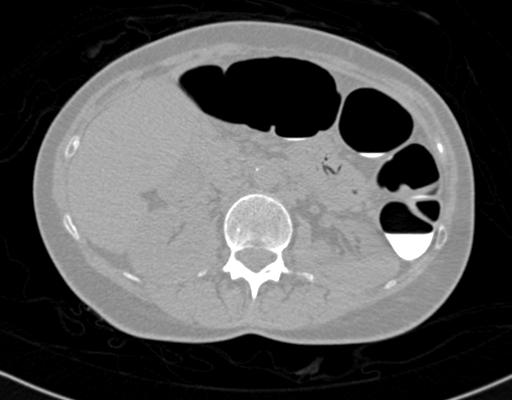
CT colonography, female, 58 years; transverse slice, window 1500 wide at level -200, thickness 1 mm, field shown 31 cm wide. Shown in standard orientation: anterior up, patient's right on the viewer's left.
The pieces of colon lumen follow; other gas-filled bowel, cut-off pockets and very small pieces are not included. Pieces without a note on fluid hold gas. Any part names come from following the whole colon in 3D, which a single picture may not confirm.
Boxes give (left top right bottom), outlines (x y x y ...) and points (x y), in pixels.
Position: supine (face up), as the fluid layers on the posterior side.
Level: about 8 cm above the top of the iliac crests. Colon lumen: 5 pieces.
1. Loop of colon, across the midline: (180 57 340 136); 4.5 cm wide; gas-filled; some tagged residue lies along the wall.
2. Loop of colon, on the patient's left: (339 89 412 156); 3.8 cm wide; under 5% fluid, tagged bright, near 840 HU, up to 3 mm deep, fluid at (360 152 382 156).
3. Loop of colon, on the patient's left: (378 144 438 190); 2.4 cm wide.
4. Loop of colon, on the patient's left: (380 203 432 259); 2.4 cm wide; fluid fills about 50%, tagged bright, near 1470 HU, up to 18 mm deep, fluid at (386 231 432 259).
5. Loop of colon, on the patient's left: (417 201 438 220); 0.9 cm wide.
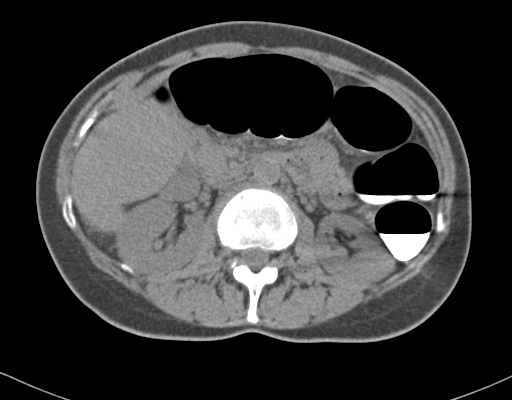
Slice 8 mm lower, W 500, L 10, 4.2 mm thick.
Colon lumen: 4 pieces.
1. Loop of colon, across the midline: (170 55 330 136); 4.5 cm wide.
2. Loop of colon, on the patient's left: (333 89 409 149); 3.5 cm wide.
3. Loop of colon, on the patient's left: (357 145 437 202); 2.8 cm wide; fluid fills about 10%, tagged (900 HU), up to 7 mm deep, fluid at (361 192 407 202) and (417 193 433 198).
4. Loop of colon, on the patient's left: (377 203 429 259); 2.9 cm wide; about 40% fluid, tagged bright, near 1720 HU, up to 18 mm deep, fluid at (381 231 428 259).
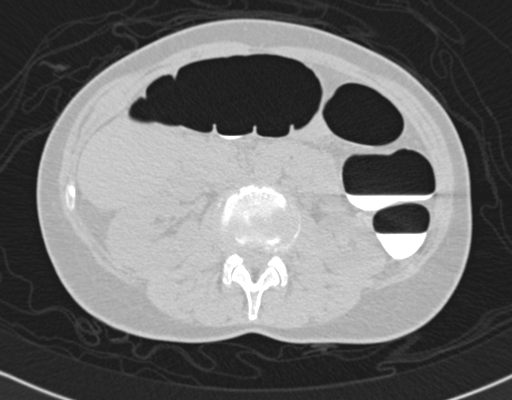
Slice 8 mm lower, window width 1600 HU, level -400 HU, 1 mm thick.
4 separate pieces of colon lumen.
1. Loop of colon, across the midline: (130 55 320 137); 4.4 cm wide.
2. Loop of colon, on the patient's left: (323 84 402 144); 3.4 cm wide.
3. Loop of colon, on the patient's left: (343 149 434 209); 3.3 cm wide; fluid fills about 20%, contrast-tagged, about 1060 HU, up to 10 mm deep, fluid at (347 193 430 209).
4. Loop of colon, on the patient's left: (374 204 428 258); 2.9 cm wide; 40% of it is fluid, tagged (1550 HU), up to 17 mm deep, fluid at (377 231 425 258).